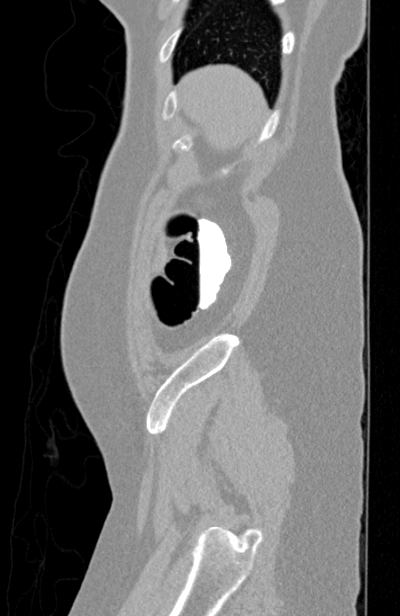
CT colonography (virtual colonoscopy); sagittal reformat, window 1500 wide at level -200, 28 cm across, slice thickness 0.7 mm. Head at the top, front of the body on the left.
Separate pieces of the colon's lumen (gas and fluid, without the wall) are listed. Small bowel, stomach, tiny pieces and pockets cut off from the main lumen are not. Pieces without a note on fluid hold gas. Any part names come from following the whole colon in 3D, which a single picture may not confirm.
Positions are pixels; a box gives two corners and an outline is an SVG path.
The fluid lies against the posterior wall of the bowel, so the patient is supine.
The plane lies 12 cm right of the midline. Colon lumen: one piece.
| Part | Place | Width | Content |
| --- | --- | --- | --- |
| colon | outline M181 215L219 227L230 265L215 299L206 308H196L182 322L168 324L158 315L151 287L159 276L170 285L175 284L165 270L172 259L193 264L175 252L180 242H194L193 232L168 233L170 221Z | 3.0 cm | about 40% fluid, tagged (1060 HU), up to 26 mm deep, fluid at x1=195 y1=220 x2=230 y2=308 |